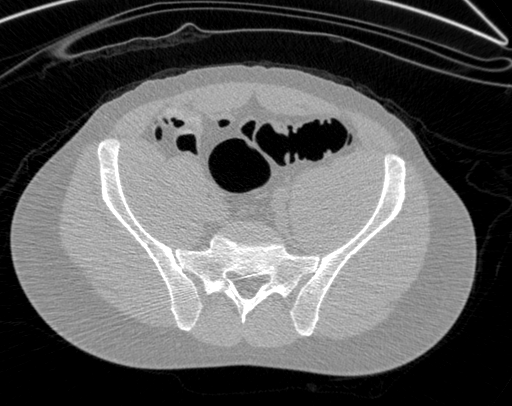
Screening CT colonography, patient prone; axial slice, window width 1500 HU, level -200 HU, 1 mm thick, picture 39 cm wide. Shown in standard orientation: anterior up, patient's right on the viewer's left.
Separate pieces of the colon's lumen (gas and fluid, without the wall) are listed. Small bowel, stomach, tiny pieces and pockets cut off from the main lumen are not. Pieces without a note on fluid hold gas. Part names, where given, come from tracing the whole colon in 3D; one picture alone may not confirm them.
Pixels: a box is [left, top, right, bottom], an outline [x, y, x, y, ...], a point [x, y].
The slice lies about 5 cm below the iliac crests. The open lumen of the colon shows in 2 places.
Sigmoid colon, near the midline, at [209, 139, 269, 191]: 3.6 cm wide. Sigmoid colon near the descending colon, on the patient's left, at outline [332, 119, 346, 131, 344, 142, 335, 151, 326, 148, 321, 157, 315, 160, 305, 156, 300, 158, 295, 151, 291, 161, 291, 153, 288, 150, 282, 157, 284, 164, 280, 164, 263, 150, 257, 141, 257, 133, 267, 124, 276, 134, 288, 137, 290, 132, 288, 127, 296, 134, 305, 124, 317, 120, 319, 125, 323, 125, 325, 121, 329, 125]: 2.4 cm wide.